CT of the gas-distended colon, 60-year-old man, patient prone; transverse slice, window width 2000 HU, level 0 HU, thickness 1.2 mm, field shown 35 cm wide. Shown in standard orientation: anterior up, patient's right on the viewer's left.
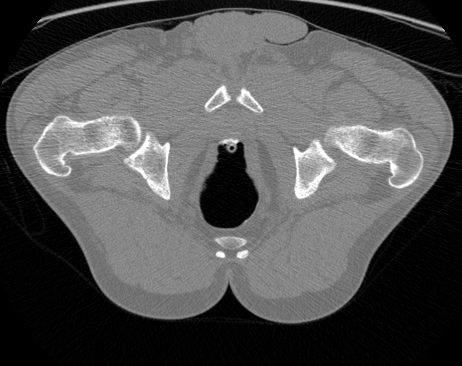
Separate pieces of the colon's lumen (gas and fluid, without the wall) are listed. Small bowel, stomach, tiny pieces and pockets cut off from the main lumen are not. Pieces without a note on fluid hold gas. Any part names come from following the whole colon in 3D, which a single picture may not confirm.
Boxes give (left top right bottom), outlines (x y x y ...) and points (x y), in pixels.
Level: about 15 cm below the iliac crests. Colon lumen: one piece.
1. Rectum, near the midline: outline (222 142 225 145 223 148 231 154 237 150 238 143 242 144 244 171 257 195 252 212 233 227 216 226 208 222 200 202 207 185 205 182 215 172 219 161 219 146 224 145); 3.9 cm wide; gas-filled; some tagged residue lies along the wall.
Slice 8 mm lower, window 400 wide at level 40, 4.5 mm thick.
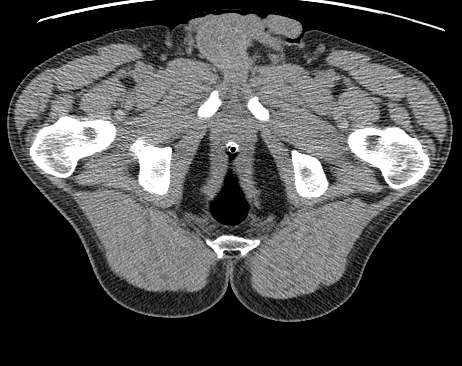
The open lumen of the colon shows in one place.
1. Rectum, near the midline: outline (228 182 235 187 245 208 243 217 237 222 226 222 221 220 216 215 214 210 220 199 223 197 222 196 227 188); 2.1 cm wide.